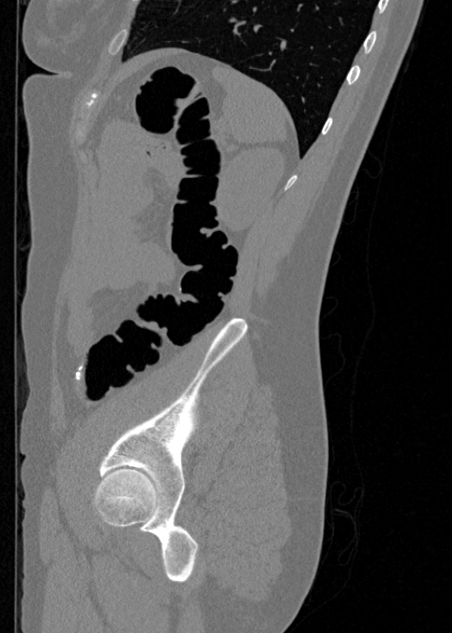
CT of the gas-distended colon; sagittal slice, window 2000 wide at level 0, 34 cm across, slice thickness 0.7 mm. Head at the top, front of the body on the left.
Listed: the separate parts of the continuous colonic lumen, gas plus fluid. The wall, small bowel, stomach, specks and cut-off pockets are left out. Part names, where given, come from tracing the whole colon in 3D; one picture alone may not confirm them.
Boxes give (left top right bottom), outlines (x y x y ...) and points (x y), in pixels.
Position: prone (lying on the front), as the fluid layers on the anterior side.
The plane lies 8 cm left of the midline. The open lumen of the colon shows in 3 places.
| Part | Place | Width | Content |
| --- | --- | --- | --- |
| sigmoid colon near the descending colon | outline (126 320 159 336 159 345 150 343 158 354 157 360 146 363 142 370 135 370 127 363 125 369 132 374 131 378 120 386 110 384 97 399 77 394 74 389 76 372 80 364 89 360 89 350 106 335 112 335 122 343 123 339 116 332) | 2.9 cm | fluid fills about 10%, up to 11 mm deep, fluid at (74 361 88 395) |
| left colic (splenic) flexure running into the transverse colon | outline (168 67 188 75 193 83 186 96 174 99 173 105 176 109 171 115 172 126 168 131 153 132 141 124 136 109 136 99 142 92 141 86 153 80 151 77 154 72) | 2.8 cm | gas only |
| descending colon near the sigmoid colon | outline (201 98 208 112 199 119 209 126 202 139 213 141 219 167 208 202 217 224 198 231 207 238 222 232 221 248 233 247 237 259 230 289 216 293 220 311 180 345 168 337 166 326 137 311 159 294 171 295 178 306 199 302 181 283 203 265 184 263 166 246 166 235 175 205 188 202 177 196 180 182 203 175 187 173 192 168 181 150 191 142 177 138 181 115) | 2.5 cm | under 5% fluid, not tagged, about 40 HU, up to 6 mm deep, fluid at (166 217 173 248) |